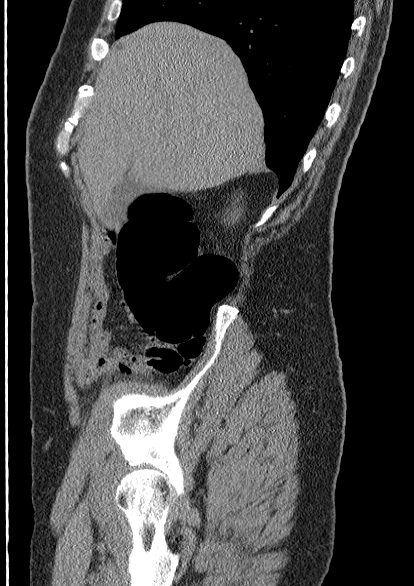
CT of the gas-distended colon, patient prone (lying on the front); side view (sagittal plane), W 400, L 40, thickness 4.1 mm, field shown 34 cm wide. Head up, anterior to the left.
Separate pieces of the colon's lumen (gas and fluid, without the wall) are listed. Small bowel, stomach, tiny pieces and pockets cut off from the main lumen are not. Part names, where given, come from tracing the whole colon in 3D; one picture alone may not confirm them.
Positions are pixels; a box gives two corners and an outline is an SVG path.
The plane lies 10 cm right of the midline. The open lumen of the colon shows in one place.
1. Stretch from the ascending colon to the cecum: outline M151 196L184 203L189 215L183 221L195 226L197 233L194 256L180 268L164 274V283H170L204 255L229 261L235 271L233 287L209 307L201 333L202 324L177 341L159 337L156 326L151 331L144 327L128 302L118 274L121 232L132 220L133 206Z; 5.5 cm wide; gas only.